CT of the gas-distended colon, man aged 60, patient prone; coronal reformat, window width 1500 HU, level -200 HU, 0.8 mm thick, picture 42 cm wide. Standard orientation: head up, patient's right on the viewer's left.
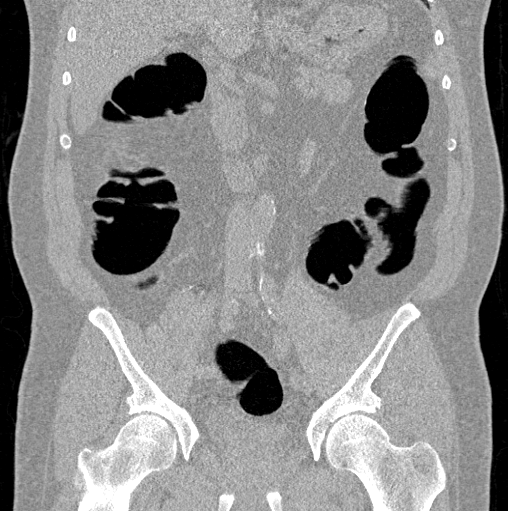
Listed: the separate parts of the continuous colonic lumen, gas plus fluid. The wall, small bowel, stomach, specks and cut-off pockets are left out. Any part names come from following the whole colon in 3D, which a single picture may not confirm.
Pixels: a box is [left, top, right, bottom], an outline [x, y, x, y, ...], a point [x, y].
6 separate pieces of colon lumen.
1. Ascending colon near the cecum, on the patient's right: [93, 169, 178, 273]; 4.8 cm wide; no fluid.
2. Transverse colon running into the hepatic flexure, on the patient's right: outline [177, 53, 195, 60, 205, 73, 203, 95, 199, 101, 186, 102, 181, 107, 185, 110, 176, 113, 165, 107, 162, 115, 149, 117, 128, 114, 130, 119, 112, 120, 103, 116, 107, 101, 122, 114, 127, 113, 112, 98, 114, 89, 124, 78, 130, 76, 133, 80, 135, 72, 146, 66, 165, 67, 166, 58]; 3.7 cm wide; no fluid.
3. Sigmoid colon near the rectum, near the midline: outline [232, 341, 255, 352, 275, 372, 282, 393, 280, 405, 275, 410, 254, 414, 242, 407, 239, 394, 253, 375, 250, 374, 242, 380, 230, 380, 216, 357, 218, 347]; 3.1 cm wide; filled with gas.
4. Descending colon, on the patient's left: [306, 221, 368, 283]; 3.5 cm wide; filled with gas.
5. Descending colon running into the left colic (splenic) flexure, on the patient's left: [364, 56, 428, 176]; 5.0 cm wide; gas-filled, no fluid.
6. Stretch from the sigmoid colon to the descending colon, on the patient's left: outline [420, 179, 424, 180, 429, 191, 413, 230, 412, 235, 415, 237, 412, 256, 401, 269, 384, 273, 378, 267, 391, 254, 393, 242, 389, 239, 391, 238, 388, 233, 384, 234, 383, 226, 378, 223, 387, 217, 389, 208, 379, 207, 380, 210, 374, 215, 366, 211, 365, 204, 371, 198, 378, 198, 390, 206, 392, 213, 401, 213, 401, 209, 406, 207, 406, 197, 409, 196, 406, 194, 411, 190, 409, 186]; 2.3 cm wide; gas only.